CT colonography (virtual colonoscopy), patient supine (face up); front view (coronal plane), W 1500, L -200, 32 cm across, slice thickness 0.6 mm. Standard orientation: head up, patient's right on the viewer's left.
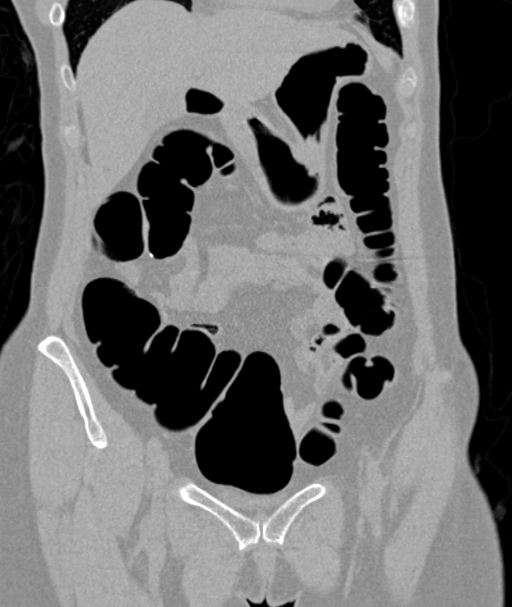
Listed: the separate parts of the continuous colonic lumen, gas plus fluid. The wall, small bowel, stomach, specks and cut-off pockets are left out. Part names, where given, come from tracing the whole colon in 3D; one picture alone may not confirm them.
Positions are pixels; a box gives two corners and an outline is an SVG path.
The open lumen of the colon shows in 12 places.
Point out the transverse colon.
On the patient's right, outline M178 131H191L218 143L231 152L232 158L217 167L213 145L209 144L204 149L211 165L206 180L193 186L185 177L179 179L193 195L191 208L185 211L190 218L188 230L175 253L156 258L149 247L150 222L143 204L149 197L140 194L138 179L144 165L151 161L160 163L153 157L154 151L164 145L166 136Z, 2.8 cm wide, gas-filled, no fluid; on the patient's left, x1=324 y1=261 x2=343 y2=287, 1.0 cm wide, gas only; on the patient's left, outline M349 271L359 275L371 289H376L382 297L380 308L386 314L393 312L390 326L378 335L363 332L359 323H351L344 307L336 299L337 289Z, 2.3 cm wide, gas-filled, no fluid; splenic flexure running into the transverse colon, on the patient's left, x1=337 y1=83 x2=391 y2=232, 2.6 cm wide, gas-filled, no fluid; on the patient's left, x1=364 y1=232 x2=393 y2=247, 0.8 cm wide, gas only; on the patient's left, x1=375 y1=264 x2=395 y2=281, 1.0 cm wide, filled with gas.
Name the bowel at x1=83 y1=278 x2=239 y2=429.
Ascending colon near the cecum, 3.6 cm wide, filled with gas.
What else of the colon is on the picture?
Right colic (hepatic) flexure, on the patient's right, x1=94 y1=192 x2=142 y2=260, 2.8 cm wide, filled with gas.
Cecum, near the midline, x1=196 y1=352 x2=295 y2=492, 5.5 cm wide, gas-filled, no fluid.
Sigmoid colon, on the patient's left, x1=300 y1=430 x2=334 y2=464, 1.9 cm wide, gas-filled, no fluid.
Sigmoid colon, on the patient's left, x1=324 y1=402 x2=342 y2=418, 0.9 cm wide, filled with gas.
Sigmoid colon, on the patient's left, outline M356 357H362L365 360L363 365L366 368H371L374 365L372 359L374 357H382L389 362L393 369L392 377L390 379H384L380 391L369 399L361 396L358 392V380L352 372L348 375L350 386H346L344 382V375L349 368L350 362Z, 1.6 cm wide, gas-filled, no fluid.